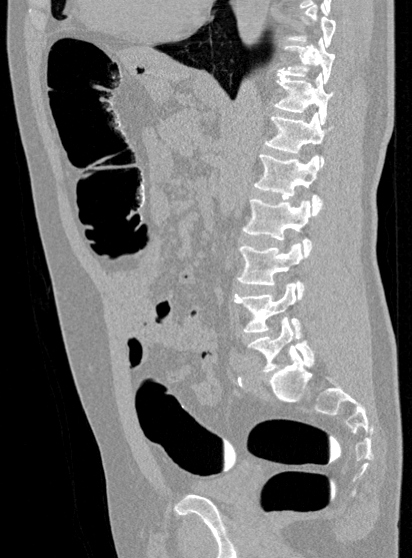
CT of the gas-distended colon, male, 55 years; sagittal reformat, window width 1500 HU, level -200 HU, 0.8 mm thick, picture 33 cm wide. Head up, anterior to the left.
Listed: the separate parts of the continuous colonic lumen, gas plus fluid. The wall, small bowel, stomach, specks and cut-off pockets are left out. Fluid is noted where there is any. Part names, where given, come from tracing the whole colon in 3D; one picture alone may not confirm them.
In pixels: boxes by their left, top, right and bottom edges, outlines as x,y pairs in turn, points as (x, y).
Position: supine (face up), as the fluid layers on the back side.
The plane lies 2 cm left of the midline. Colon lumen: 5 pieces.
1. Colon: outline (67,38,92,44,111,61,109,65,116,65,117,70,108,75,113,80,109,82,111,88,97,83,91,87,106,93,101,93,98,100,112,116,107,124,110,129,132,154,129,163,102,163,120,151,85,167,75,166,68,157,48,94,54,89,48,85,49,53,57,41); 4.1 cm wide.
2. Colon: (l=77, t=168, r=147, b=257); 4.3 cm wide; a trace of fluid.
3. Colon: outline (146,380,162,385,163,392,173,396,198,424,228,441,234,451,234,461,228,469,205,475,193,473,175,462,160,443,145,435,136,409,136,394); 3.6 cm wide; about 5% fluid, tagged bright, near 820 HU, up to 11 mm deep, fluid at (l=221, t=438, r=234, b=471).
4. Colon: (l=248, t=420, r=340, b=463); 3.5 cm wide; about 10% fluid, contrast-tagged, about 820 HU, up to 12 mm deep, fluid at (l=326, t=433, r=340, b=462).
5. Rectum: (l=261, t=472, r=335, b=511); 3.1 cm wide; fluid fills about 5%, tagged (420 HU), up to 6 mm deep, fluid at (l=328, t=480, r=335, b=503).